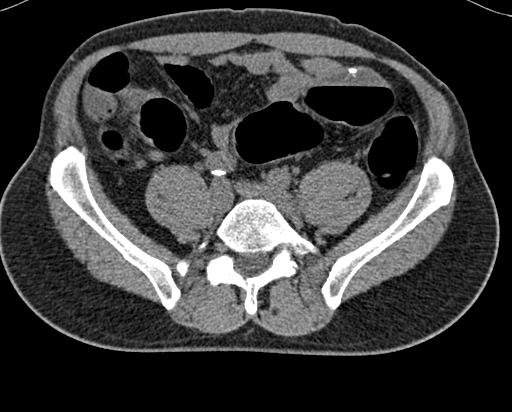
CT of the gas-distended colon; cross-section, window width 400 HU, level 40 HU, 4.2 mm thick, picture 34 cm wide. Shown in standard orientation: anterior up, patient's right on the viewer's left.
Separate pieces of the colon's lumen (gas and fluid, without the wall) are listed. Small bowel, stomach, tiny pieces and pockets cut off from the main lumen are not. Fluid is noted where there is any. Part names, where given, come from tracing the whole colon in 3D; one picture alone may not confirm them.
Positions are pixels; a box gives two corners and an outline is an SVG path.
Patient prone: fluid settles along the front wall.
Height: about 3 cm below the iliac crests. The open lumen of the colon shows in 3 places.
1. Sigmoid colon, near the midline: x1=237 y1=103 x2=319 y2=161; 3.2 cm wide.
2. Sigmoid colon, on the patient's left: x1=308 y1=65 x2=390 y2=123; 3.7 cm wide; 40% of it is fluid, untagged (40 HU), up to 17 mm deep, fluid at x1=309 y1=65 x2=390 y2=90.
3. Sigmoid-descending junction, on the patient's left: x1=370 y1=119 x2=415 y2=172; 2.5 cm wide.